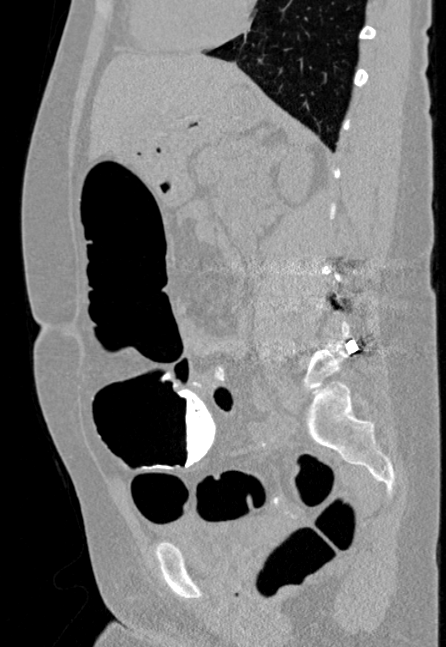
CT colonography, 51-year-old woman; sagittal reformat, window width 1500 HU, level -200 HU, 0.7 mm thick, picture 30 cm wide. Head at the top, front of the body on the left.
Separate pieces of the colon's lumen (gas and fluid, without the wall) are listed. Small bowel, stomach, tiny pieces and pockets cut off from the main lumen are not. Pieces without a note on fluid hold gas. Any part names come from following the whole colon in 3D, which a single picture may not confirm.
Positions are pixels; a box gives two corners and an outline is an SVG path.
Patient supine: fluid settles along the posterior wall.
The plane lies 3 cm left of the midline. The open lumen of the colon shows in 7 places.
Colonic loop at x1=81 y1=162 x2=182 y2=362: 5.1 cm wide. Colonic loop at x1=93 y1=370 x2=215 y2=467: 5.7 cm wide, fluid fills about 20%, tagged bright, near 950 HU, up to 25 mm deep, fluid at x1=179 y1=394 x2=215 y2=466. Colonic loop at x1=131 y1=473 x2=187 y2=523: 3.1 cm wide. Colonic loop at x1=197 y1=471 x2=264 y2=520: 2.8 cm wide. Rectum at outline M302 528H310L316 533L334 555L315 571L306 574L299 584H283L267 596L257 586L260 572L270 555Z: 2.8 cm wide. Colonic loop at x1=296 y1=454 x2=333 y2=506: 2.3 cm wide. Colonic loop at x1=316 y1=500 x2=354 y2=549: 2.2 cm wide.